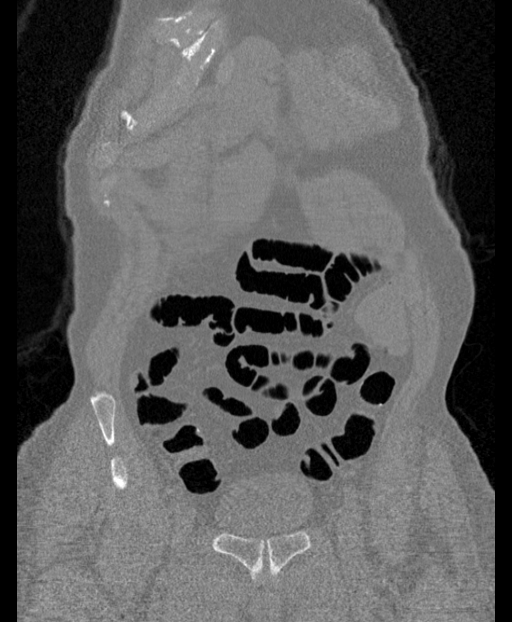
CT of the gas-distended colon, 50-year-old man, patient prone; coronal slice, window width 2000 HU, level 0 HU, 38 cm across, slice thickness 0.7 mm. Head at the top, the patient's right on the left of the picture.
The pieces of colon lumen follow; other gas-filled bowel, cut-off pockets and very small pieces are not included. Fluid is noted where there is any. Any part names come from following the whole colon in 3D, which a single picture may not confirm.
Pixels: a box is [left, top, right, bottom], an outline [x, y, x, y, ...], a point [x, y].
Colon lumen: 5 pieces.
1. Sigmoid colon, on the patient's right: outline [184, 426, 194, 427, 194, 435, 200, 438, 202, 443, 193, 444, 191, 446, 184, 447, 179, 451, 170, 452, 166, 449, 164, 442, 172, 440]; 1.4 cm wide.
2. Sigmoid colon, on the patient's right: [180, 459, 218, 493]; 2.2 cm wide.
3. Sigmoid colon, on the patient's left: outline [309, 450, 313, 450, 316, 452, 325, 462, 331, 472, 328, 478, 318, 479, 313, 477, 309, 473, 306, 474, 302, 470, 302, 461, 304, 466, 308, 470, 310, 469, 311, 457, 307, 452]; 1.3 cm wide.
4. Sigmoid colon, on the patient's left: outline [356, 415, 372, 421, 370, 426, 373, 435, 371, 436, 366, 451, 353, 457, 344, 458, 337, 451, 332, 439, 343, 436, 346, 431, 345, 427, 347, 421, 351, 416]; 2.0 cm wide.
5. Sigmoid colon near the descending colon, on the patient's left: [361, 372, 394, 403]; 2.0 cm wide.